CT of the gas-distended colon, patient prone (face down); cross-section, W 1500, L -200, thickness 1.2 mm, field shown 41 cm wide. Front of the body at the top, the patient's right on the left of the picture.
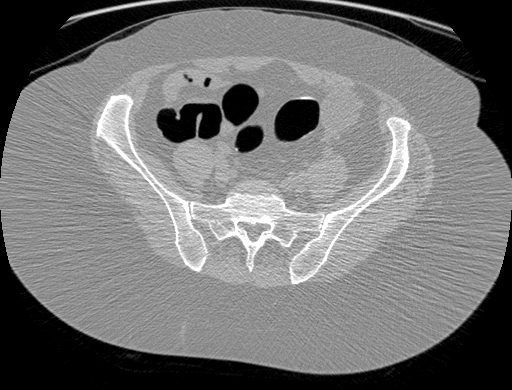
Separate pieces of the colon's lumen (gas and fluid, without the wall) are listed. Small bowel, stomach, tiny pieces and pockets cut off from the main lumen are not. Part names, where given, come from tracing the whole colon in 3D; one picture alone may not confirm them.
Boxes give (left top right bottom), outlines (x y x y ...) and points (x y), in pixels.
Level: about 5 cm below the iliac crests. Colon lumen: 2 pieces.
1. Sigmoid colon, near the midline: (236 127 262 151); 1.7 cm wide; gas-filled, no fluid.
2. Sigmoid colon, on the patient's left: (275 96 318 140); 2.8 cm wide; no fluid.